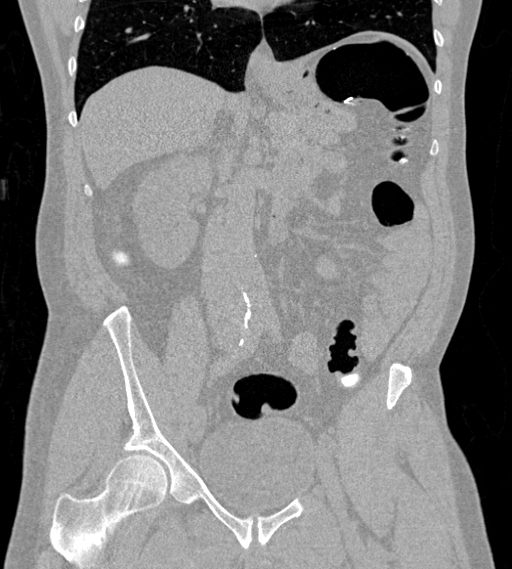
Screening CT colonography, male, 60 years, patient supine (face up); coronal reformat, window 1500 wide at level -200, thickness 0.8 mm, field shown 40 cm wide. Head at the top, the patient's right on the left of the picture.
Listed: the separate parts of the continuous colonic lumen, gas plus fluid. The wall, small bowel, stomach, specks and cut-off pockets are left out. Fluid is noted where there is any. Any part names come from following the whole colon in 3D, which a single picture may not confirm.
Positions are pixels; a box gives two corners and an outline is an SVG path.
Colon lumen: 6 pieces.
1. Colon, on the patient's right: x1=113 y1=252 x2=127 y2=264; 0.9 cm wide; fluid-filled, almost no gas, tagged bright, near 390 HU.
2. Colon, near the midline: x1=233 y1=374 x2=295 y2=418; 2.3 cm wide.
3. Colon, on the patient's left: x1=316 y1=41 x2=428 y2=111; 4.4 cm wide; a little fluid, contrast-tagged, about 1120 HU, fluid at x1=342 y1=98 x2=353 y2=102.
4. Colon, on the patient's left: outline M344 320H349L352 323L353 326L348 331L350 334L355 336L353 340L355 347L353 349L352 347L348 348L346 353L351 358L355 356L357 360L354 362L356 364L345 373L340 369H336L331 372L328 364L332 359L330 346L336 343L334 338L337 336L340 323Z; 1.4 cm wide; gas, with bright residue at its wall.
5. Colon, on the patient's left: x1=372 y1=181 x2=413 y2=225; 2.8 cm wide.
6. Colon, on the patient's left: x1=396 y1=106 x2=424 y2=121; 0.7 cm wide.